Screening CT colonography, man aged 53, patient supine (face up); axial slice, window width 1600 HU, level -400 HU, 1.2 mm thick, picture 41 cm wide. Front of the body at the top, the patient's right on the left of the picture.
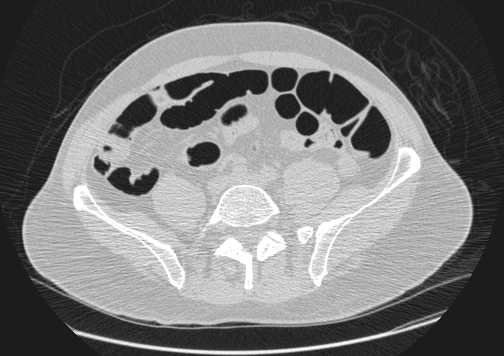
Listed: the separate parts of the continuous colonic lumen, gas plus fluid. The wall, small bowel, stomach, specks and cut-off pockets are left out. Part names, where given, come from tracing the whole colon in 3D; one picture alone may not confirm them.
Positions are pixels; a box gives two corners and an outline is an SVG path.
The slice lies about 3 cm below the iliac crests. 4 separate pieces of colon lumen.
Colonic loop, near the midline, at outline M236 106H243L245 108V112L237 119H232L230 123L224 122L223 116L228 110Z: 1.0 cm wide, filled with gas. Colonic loop, on the patient's left, at outline M321 71L328 72L327 79L330 84L334 75L342 77L367 100V103L340 123L332 119V114L325 107L317 113L303 104L297 94L300 80L306 74Z: 2.9 cm wide, gas only. Colonic loop, on the patient's left, at x1=341 y1=121 x2=356 y2=135: 0.6 cm wide, no fluid. Colonic loop, on the patient's left, at outline M372 107H374L384 119L390 135L385 150L380 155L371 157L369 150L354 147L352 137Z: 2.6 cm wide, gas only.
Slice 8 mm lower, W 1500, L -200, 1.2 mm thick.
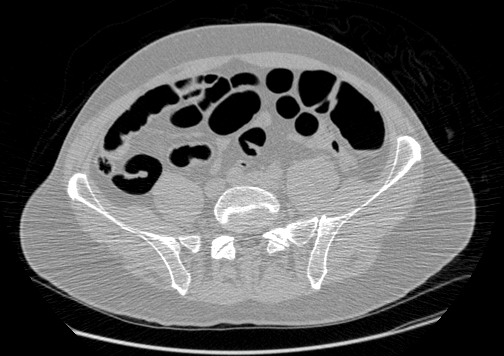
4 separate pieces of colon lumen.
Colonic loop, near the midline, at x1=209 y1=91 x2=259 y2=134: 2.5 cm wide, filled with gas. Colonic loop, on the patient's left, at x1=299 y1=71 x2=335 y2=105: 2.5 cm wide, no fluid. Colonic loop, on the patient's left, at x1=316 y1=102 x2=328 y2=112: 0.6 cm wide, gas only. Colonic loop, on the patient's left, at outline M343 82L369 101L373 110L379 113L383 137L377 148H354L331 119V112L338 103L337 95Z: 3.3 cm wide, no fluid.
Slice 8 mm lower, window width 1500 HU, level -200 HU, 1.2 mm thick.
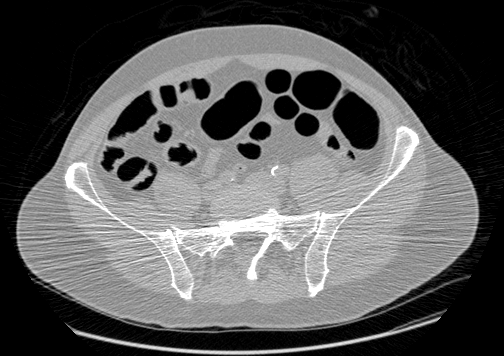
3 separate pieces of colon lumen.
Colonic loop, near the midline, at outline M244 81L250 82L255 87L260 98L259 110L232 135L221 139L211 137L201 124L204 114L223 99L234 86Z: 3.0 cm wide, gas-filled, no fluid. Colonic loop, on the patient's left, at x1=293 y1=71 x2=340 y2=109: 3.1 cm wide, filled with gas. Colonic loop, on the patient's left, at x1=333 y1=92 x2=378 y2=148: 3.1 cm wide, filled with gas.